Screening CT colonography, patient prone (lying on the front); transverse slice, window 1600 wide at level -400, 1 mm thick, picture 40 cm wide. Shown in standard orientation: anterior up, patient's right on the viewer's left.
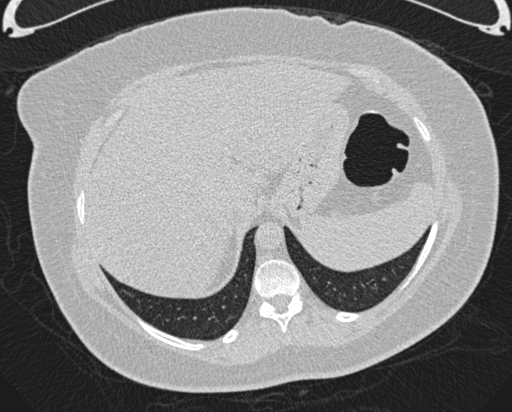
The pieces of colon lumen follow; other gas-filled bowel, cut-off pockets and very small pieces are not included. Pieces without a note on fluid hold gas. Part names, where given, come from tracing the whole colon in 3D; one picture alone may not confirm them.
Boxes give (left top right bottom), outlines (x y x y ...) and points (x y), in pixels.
Level: about 18 cm above the iliac crests. Colon lumen: one piece.
1. Left colic (splenic) flexure, on the patient's left: (344 114 408 185); 3.9 cm wide.